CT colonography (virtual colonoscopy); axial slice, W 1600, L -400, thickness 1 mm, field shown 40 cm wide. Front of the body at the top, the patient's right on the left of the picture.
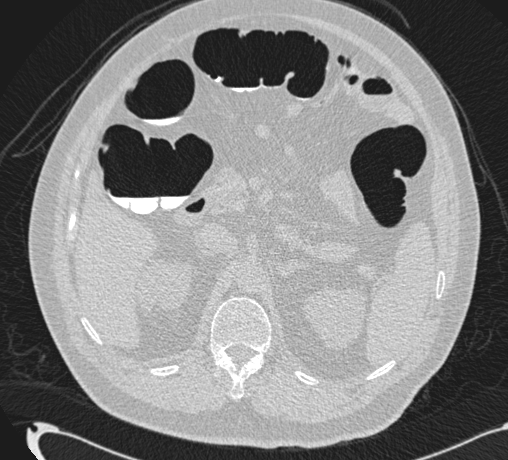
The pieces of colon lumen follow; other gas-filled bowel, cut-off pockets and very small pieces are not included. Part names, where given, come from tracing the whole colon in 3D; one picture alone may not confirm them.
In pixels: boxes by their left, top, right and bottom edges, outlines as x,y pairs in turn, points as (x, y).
The fluid lies against the back wall of the bowel, so the patient is supine.
Level: about 12 cm above the top of the iliac crests. The open lumen of the colon shows in 4 places.
Ascending colon near the hepatic flexure, on the patient's right, at (l=99, t=125, r=212, b=213): 5.2 cm wide, 15% of it is fluid, tagged (970 HU), up to 15 mm deep, fluid at (l=110, t=195, r=186, b=213). Transverse colon near the hepatic flexure, on the patient's right, at (l=126, t=60, r=193, b=124): 4.1 cm wide, about 5% fluid, tagged bright, near 630 HU, up to 8 mm deep, fluid at (l=142, t=115, r=179, b=124). Transverse colon, across the midline, at (l=194, t=29, r=327, b=96): 3.7 cm wide, a little fluid, contrast-tagged, about 520 HU, up to 5 mm deep, fluid at (l=231, t=85, r=261, b=91). Descending colon, on the patient's left, at outline (405,125,420,133,425,154,410,176,403,175,399,168,392,170,392,177,404,185,400,204,404,212,396,223,385,226,366,203,352,172,351,159,357,145,366,137,382,129): 3.4 cm wide, no fluid.